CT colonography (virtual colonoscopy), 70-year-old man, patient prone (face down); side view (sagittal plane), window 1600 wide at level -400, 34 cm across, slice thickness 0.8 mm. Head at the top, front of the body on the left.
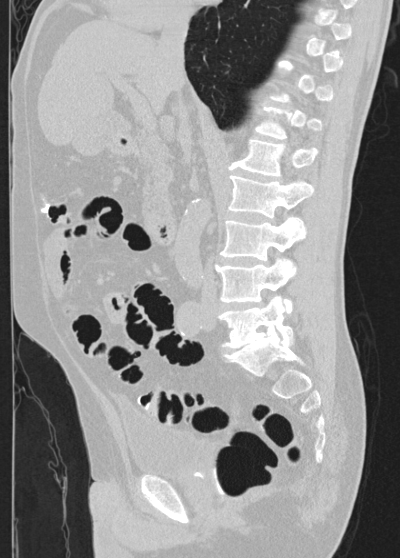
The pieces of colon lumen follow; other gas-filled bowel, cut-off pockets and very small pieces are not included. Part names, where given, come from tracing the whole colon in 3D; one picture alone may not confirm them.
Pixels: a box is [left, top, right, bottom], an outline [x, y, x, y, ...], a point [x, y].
The plane lies 2 cm right of the midline. 11 separate pieces of colon lumen.
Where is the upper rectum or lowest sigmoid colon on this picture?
[264, 414, 292, 446], 2.0 cm wide, gas-filled, no fluid; [288, 448, 298, 460], 0.8 cm wide, gas only.
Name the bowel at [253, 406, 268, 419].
Sigmoid colon, 0.9 cm wide, filled with gas.
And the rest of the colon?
Transverse colon, outline [46, 205, 48, 205, 49, 207, 55, 207, 57, 209, 61, 206, 64, 206, 64, 213, 58, 214, 55, 221, 53, 222, 52, 219, 49, 218, 46, 213, 41, 210, 44, 209], 1.0 cm wide, 25% of it is fluid, tagged bright, near 950 HU, fluid at [41, 207, 51, 217].
Sigmoid colon, outline [115, 347, 124, 349, 130, 355, 139, 351, 139, 355, 133, 357, 131, 362, 128, 362, 121, 368, 116, 369, 113, 368, 109, 363, 109, 359, 111, 356, 109, 354, 110, 350], 1.5 cm wide, no fluid.
Sigmoid colon, [121, 366, 142, 382], 1.2 cm wide, no fluid.
Sigmoid colon, [141, 394, 150, 405], 0.6 cm wide, gas-filled; some tagged residue lies along the wall.
Sigmoid colon, outline [161, 392, 164, 392, 166, 399, 169, 401, 172, 400, 172, 395, 175, 395, 178, 398, 182, 409, 180, 419, 177, 422, 174, 422, 175, 415, 171, 409, 169, 409, 165, 415, 164, 421, 162, 422, 160, 420, 159, 404, 161, 402], 0.9 cm wide, gas-filled, no fluid.
Sigmoid colon, [185, 395, 193, 406], 0.7 cm wide, gas only.
Sigmoid colon, [192, 408, 227, 431], 1.8 cm wide, filled with gas.
Rectum, [217, 432, 276, 495], 3.7 cm wide, gas, with bright residue at its wall.